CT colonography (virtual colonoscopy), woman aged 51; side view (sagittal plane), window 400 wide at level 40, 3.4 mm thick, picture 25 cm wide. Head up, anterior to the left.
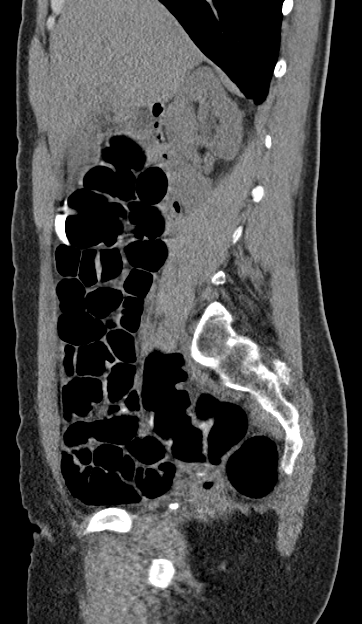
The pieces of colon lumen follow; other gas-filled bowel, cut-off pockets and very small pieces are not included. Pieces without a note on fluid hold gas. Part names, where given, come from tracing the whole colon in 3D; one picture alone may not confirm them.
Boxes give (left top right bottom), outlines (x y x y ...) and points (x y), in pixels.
Patient prone: fluid settles along the anterior wall.
The plane lies 4 cm right of the midline. The open lumen of the colon shows in 6 places.
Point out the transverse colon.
Outline (80 191 98 197 100 213 110 218 118 227 111 244 107 244 103 239 87 245 81 245 71 238 68 239 68 243 60 239 56 230 58 215 66 214 67 218 84 220 91 220 95 217 94 214 80 206 70 203 65 206 65 201), 1.7 cm wide, fluid fills about 15%, tagged (630 HU), up to 10 mm deep, fluid at (56 214 69 243); outline (117 140 123 140 124 143 131 146 138 152 140 158 138 165 127 166 132 179 131 192 127 196 118 196 116 193 111 193 100 187 88 186 85 182 88 174 96 169 107 169 115 174 118 172 117 165 106 154 108 150 114 148), 1.6 cm wide.
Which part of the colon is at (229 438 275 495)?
Upper rectum or lowest sigmoid colon, 3.0 cm wide.
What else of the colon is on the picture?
Sigmoid colon, outline (154 356 180 358 176 367 183 372 184 377 174 382 172 388 185 392 187 404 182 412 188 424 199 434 201 459 178 457 173 449 175 439 157 429 157 411 148 409 144 403 146 365 148 359), 2.1 cm wide, gas, with bright residue at its wall.
Sigmoid colon, (200 398 214 415), 0.9 cm wide.
Sigmoid colon, outline (223 405 237 407 244 417 245 429 235 442 219 454 216 458 216 463 214 463 210 453 210 436 217 422 218 410), 2.0 cm wide.